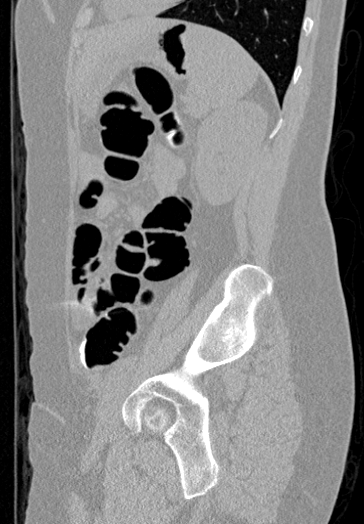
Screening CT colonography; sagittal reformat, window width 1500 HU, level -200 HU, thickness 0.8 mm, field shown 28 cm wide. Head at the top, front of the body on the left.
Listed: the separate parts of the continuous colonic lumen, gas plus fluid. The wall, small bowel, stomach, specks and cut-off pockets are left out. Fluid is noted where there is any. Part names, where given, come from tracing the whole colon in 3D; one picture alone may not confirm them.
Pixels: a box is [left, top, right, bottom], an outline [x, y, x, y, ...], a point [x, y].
Patient prone (face down): fluid settles along the anterior wall.
The plane lies 6 cm left of the midline. Colon lumen: 5 pieces.
Sigmoid colon near the descending colon at outline [117, 308, 124, 308, 132, 314, 135, 326, 133, 333, 127, 330, 125, 332, 126, 343, 119, 341, 117, 344, 121, 350, 111, 351, 117, 357, 115, 359, 108, 363, 83, 365, 80, 354, 83, 340, 102, 318, 110, 320, 109, 312]: 2.4 cm wide, fluid fills about 5%, contrast-tagged, about 800 HU, up to 6 mm deep, fluid at [80, 339, 87, 364]. Left colic (splenic) flexure running into the transverse colon at outline [112, 92, 130, 96, 134, 103, 129, 104, 129, 109, 140, 113, 139, 117, 151, 122, 153, 126, 152, 131, 146, 135, 146, 145, 140, 156, 121, 153, 104, 144, 102, 131, 107, 127, 101, 123, 102, 116, 111, 108, 124, 110, 127, 106, 120, 102, 105, 103, 104, 98]: 3.1 cm wide. Transverse colon at [105, 157, 138, 179]: 1.5 cm wide. Descending colon running into the left colic (splenic) flexure at [135, 68, 171, 113]: 2.2 cm wide. Descending colon near the left colic (splenic) flexure at [161, 113, 175, 131]: 0.8 cm wide, gas, with bright residue at its wall.